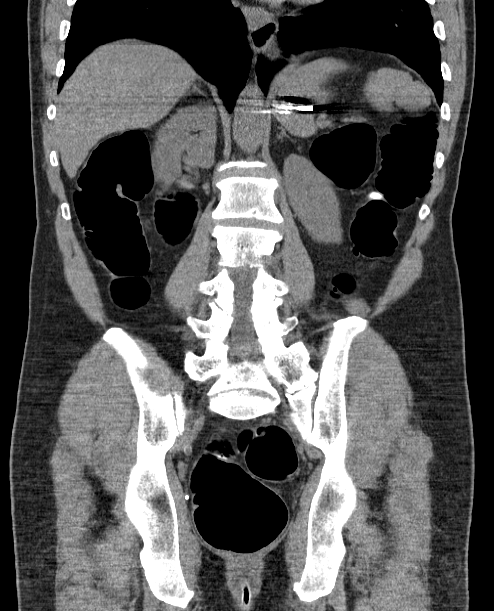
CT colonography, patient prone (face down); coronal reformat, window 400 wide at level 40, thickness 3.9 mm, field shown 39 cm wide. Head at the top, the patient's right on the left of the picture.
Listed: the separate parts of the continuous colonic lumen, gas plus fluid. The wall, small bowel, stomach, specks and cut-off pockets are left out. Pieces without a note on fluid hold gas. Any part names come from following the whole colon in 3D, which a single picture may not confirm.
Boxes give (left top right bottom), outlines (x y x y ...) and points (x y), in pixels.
The open lumen of the colon shows in 8 places.
Colon, on the patient's right, at (75 132 151 273): 3.6 cm wide. Colon, on the patient's right, at (112 278 148 307): 2.2 cm wide. Colon, near the midline, at (192 457 286 551): 5.7 cm wide. Colon, near the midline, at (246 429 296 478): 3.2 cm wide. Colon, on the patient's left, at (311 125 375 186): 3.7 cm wide. Colon, on the patient's left, at (334 276 352 290): 1.2 cm wide. Colon, on the patient's left, at (352 202 396 255): 2.3 cm wide. Colon, on the patient's left, at (376 119 436 207): 3.8 cm wide.